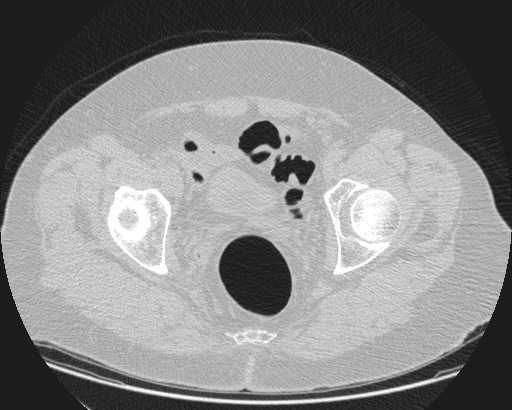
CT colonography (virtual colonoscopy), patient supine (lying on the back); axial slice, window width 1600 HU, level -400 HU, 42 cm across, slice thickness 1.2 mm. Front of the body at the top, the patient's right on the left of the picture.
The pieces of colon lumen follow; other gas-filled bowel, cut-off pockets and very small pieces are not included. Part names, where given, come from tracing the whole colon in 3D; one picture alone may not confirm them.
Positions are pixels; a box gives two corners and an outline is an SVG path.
The slice lies about 15 cm below the iliac crests. The open lumen of the colon shows in 5 places.
1. Rectum, near the midline: x1=220 y1=236 x2=290 y2=314; 5.3 cm wide; gas-filled, no fluid.
2. Sigmoid colon, near the midline: outline M264 121H267L276 129L280 141L278 147H273L266 142L260 143L249 152H246L239 147L240 137L243 135L244 131L255 123Z; 1.8 cm wide; gas only.
3. Sigmoid colon, near the midline: x1=251 y1=152 x2=269 y2=162; 0.7 cm wide; gas only.
4. Sigmoid colon, on the patient's left: outline M288 156L291 160H293L296 156H299L301 160L306 162L310 161L313 163V169L306 182H300L296 173L293 171L288 174L287 180L282 179L277 181L275 178L276 176L272 174V171L276 165V159L279 162H283Z; 1.4 cm wide; gas only.
5. Sigmoid colon, on the patient's left: x1=286 y1=189 x2=302 y2=204; 0.9 cm wide; no fluid.